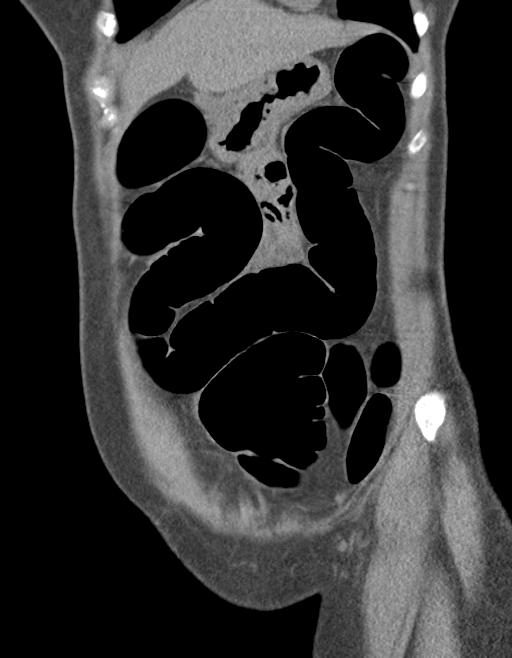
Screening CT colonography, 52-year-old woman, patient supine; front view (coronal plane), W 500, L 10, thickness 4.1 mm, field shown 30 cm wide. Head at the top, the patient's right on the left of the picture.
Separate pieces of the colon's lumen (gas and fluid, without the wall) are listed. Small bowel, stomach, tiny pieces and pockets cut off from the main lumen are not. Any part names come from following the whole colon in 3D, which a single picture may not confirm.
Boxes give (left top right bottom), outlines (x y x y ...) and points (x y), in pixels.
8 separate pieces of colon lumen.
1. Colon, on the patient's right: (120 102 203 183); 3.7 cm wide; gas only.
2. Colon, on the patient's right: outline (192 169 223 173 246 188 259 213 259 237 242 267 229 279 180 305 164 303 172 317 163 331 137 331 131 320 133 300 154 263 169 258 170 251 187 240 215 233 204 231 200 223 188 234 170 239 151 252 142 252 126 238 125 218 138 199 153 195 174 177); 3.3 cm wide; no fluid.
3. Colon, across the midline: outline (372 35 396 42 405 59 399 77 384 70 376 74 399 93 398 136 370 160 316 145 344 162 350 176 344 189 354 192 370 232 374 291 364 320 346 335 325 338 304 329 271 328 237 350 200 387 167 387 150 365 146 345 163 344 162 362 175 354 171 337 180 322 205 303 214 306 242 278 298 265 340 297 310 260 312 248 322 243 311 241 302 226 300 188 291 174 286 139 296 121 323 108 349 109 384 133 336 84 343 53); 3.6 cm wide; gas only.
4. Colon, across the midline: (200 333 324 466); 5.4 cm wide; gas-filled, no fluid.
5. Colon, near the midline: outline (242 456 248 457 249 459 258 459 266 461 267 463 281 466 291 472 292 480 282 482 274 480 273 478 266 478 263 475 254 473 243 465 240 459 240 457); 0.9 cm wide; gas-filled, no fluid.
6. Colon, on the patient's left: (324 348 365 419); 2.2 cm wide; gas-filled, no fluid.
7. Colon, on the patient's left: outline (375 396 384 397 388 404 379 454 362 477 357 481 351 481 349 449 364 411); 1.7 cm wide; no fluid.
8. Colon, on the patient's left: (374 348 397 383); 1.4 cm wide; no fluid.